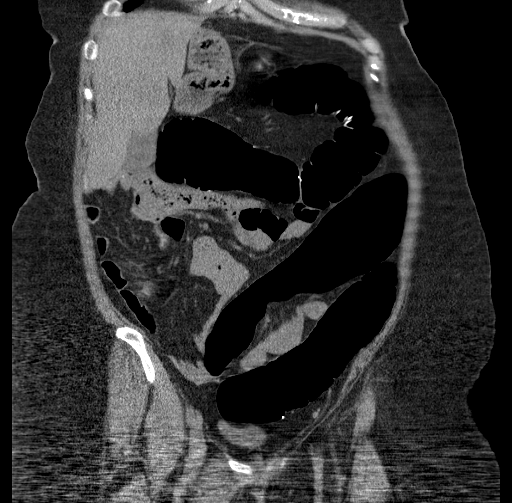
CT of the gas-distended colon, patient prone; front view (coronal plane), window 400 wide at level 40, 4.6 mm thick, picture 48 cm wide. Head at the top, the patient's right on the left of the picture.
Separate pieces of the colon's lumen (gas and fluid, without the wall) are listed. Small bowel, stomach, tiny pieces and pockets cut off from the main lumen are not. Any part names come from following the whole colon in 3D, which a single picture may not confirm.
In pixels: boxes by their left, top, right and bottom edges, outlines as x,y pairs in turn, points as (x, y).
Colon lumen: 5 pieces.
1. Colonic loop, across the midline: outline (183,120,192,124,195,120,206,120,234,134,255,153,260,151,290,163,297,171,296,198,275,201,250,189,225,185,202,188,185,176,181,180,165,179,159,169,159,139,171,123,180,124); 5.7 cm wide; no fluid.
2. Colonic loop, across the midline: outline (385,177,397,178,403,186,397,239,389,253,368,270,326,289,294,290,285,296,268,297,246,346,217,372,210,370,206,364,207,342,223,311,293,255,329,212,360,187); 6.4 cm wide; gas-filled, no fluid.
3. Colonic loop, on the patient's left: outline (370,273,394,289,388,315,378,330,350,354,325,389,311,400,308,397,305,404,289,407,274,418,239,420,221,412,218,395,225,381,284,359,309,338,346,291,359,282,365,285,364,277); 4.7 cm wide; filled with gas.
4. Colonic loop, on the patient's left: outline (313,67,333,69,360,95,360,110,366,115,361,125,383,138,381,150,370,149,377,156,374,166,364,174,356,168,357,183,352,183,341,198,327,198,327,204,321,207,303,198,304,165,314,166,312,158,324,144,338,143,338,130,357,128,347,126,352,120,331,109,290,111,277,104,274,83,288,72); 4.0 cm wide; gas-filled; some tagged residue lies along the wall.
5. Colonic loop, on the patient's left: outline (382,264,386,264,392,269,392,279,374,271,377,267); 1.1 cm wide; no fluid.